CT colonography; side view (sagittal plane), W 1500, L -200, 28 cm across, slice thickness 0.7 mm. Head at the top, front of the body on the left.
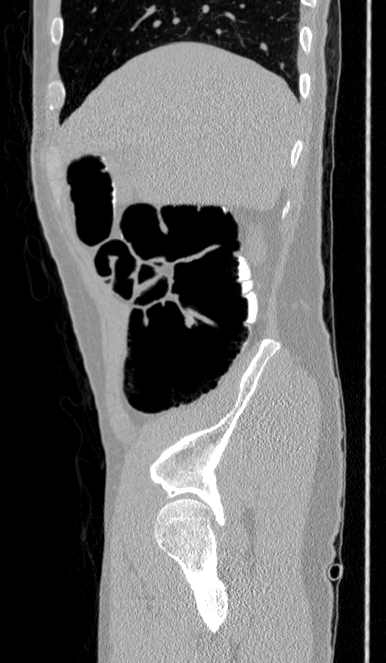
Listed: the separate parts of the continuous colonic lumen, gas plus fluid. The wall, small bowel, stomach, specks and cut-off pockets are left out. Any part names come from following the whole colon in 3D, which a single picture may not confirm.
Positions are pixels; a box gives two corners and an outline is an SVG path.
Position: supine (face up), as the fluid layers on the posterior side.
The plane lies 10 cm right of the midline. The open lumen of the colon shows in 2 places.
| Part | Place | Width | Content |
| --- | --- | --- | --- |
| transverse colon running into the hepatic flexure | x1=67 y1=156 x2=112 y2=245 | 2.8 cm | gas, with bright residue at its wall |
| stretch from the ascending colon to the cecum | x1=120 y1=203 x2=256 y2=412 | 5.8 cm | about 5% fluid, tagged bright, near 920 HU, up to 15 mm deep, fluid at x1=236 y1=257 x2=256 y2=324 |